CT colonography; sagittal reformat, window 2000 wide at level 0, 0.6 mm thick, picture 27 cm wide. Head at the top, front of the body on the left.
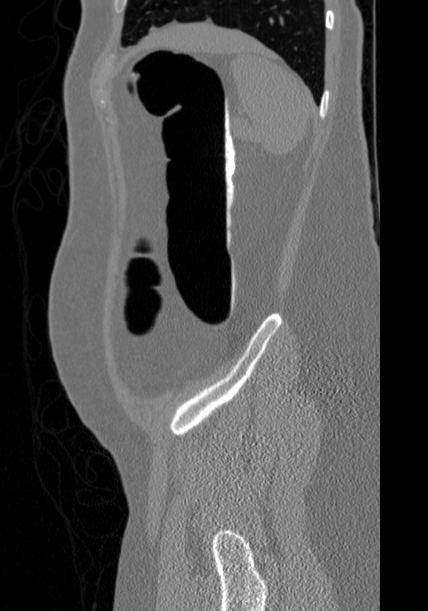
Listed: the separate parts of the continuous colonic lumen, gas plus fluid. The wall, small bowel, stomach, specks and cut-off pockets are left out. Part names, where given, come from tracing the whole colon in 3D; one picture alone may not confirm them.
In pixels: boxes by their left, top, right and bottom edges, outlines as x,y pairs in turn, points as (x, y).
The fluid lies against the posterior wall of the bowel, so the patient is supine (face up).
The plane lies 10 cm left of the midline. Colon lumen: 2 pieces.
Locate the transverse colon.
(l=126, t=258, r=160, b=333), 2.0 cm wide, filled with gas.
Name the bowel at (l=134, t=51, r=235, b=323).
Descending colon running into the left colic (splenic) flexure, 4.1 cm wide, fluid fills about 10%, contrast-tagged, about 890 HU, up to 8 mm deep, fluid at (l=223, t=94, r=235, b=244) and (l=229, t=265, r=235, b=308).